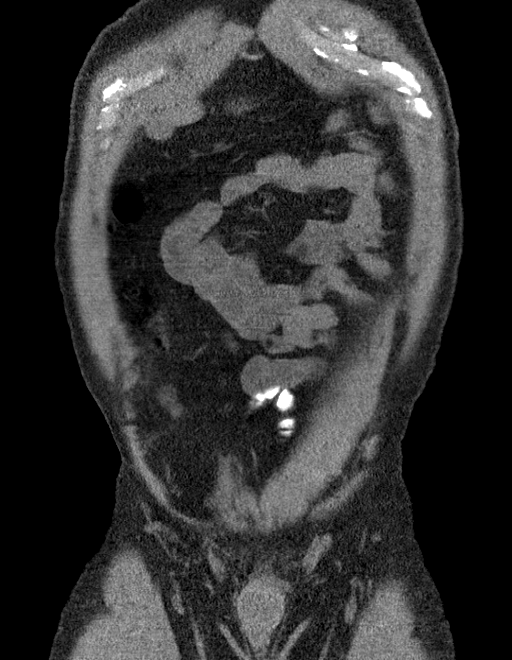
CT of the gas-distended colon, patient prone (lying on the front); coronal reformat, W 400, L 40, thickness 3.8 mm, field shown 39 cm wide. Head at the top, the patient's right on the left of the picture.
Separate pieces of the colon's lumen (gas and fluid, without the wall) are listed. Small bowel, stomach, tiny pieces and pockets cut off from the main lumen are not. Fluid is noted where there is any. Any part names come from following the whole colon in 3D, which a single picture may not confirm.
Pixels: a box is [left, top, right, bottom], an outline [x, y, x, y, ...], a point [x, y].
Colon lumen: 2 pieces.
1. Sigmoid colon, near the midline: [254, 389, 277, 399]; 0.4 cm wide; fluid-filled, almost no gas, tagged (360 HU).
2. Sigmoid colon, near the midline: [278, 390, 291, 405]; 0.8 cm wide; filled with fluid, tagged (740 HU).